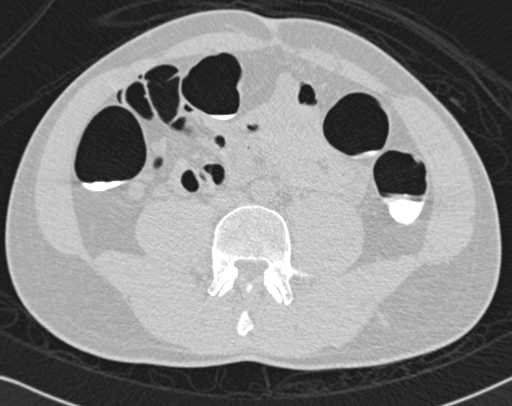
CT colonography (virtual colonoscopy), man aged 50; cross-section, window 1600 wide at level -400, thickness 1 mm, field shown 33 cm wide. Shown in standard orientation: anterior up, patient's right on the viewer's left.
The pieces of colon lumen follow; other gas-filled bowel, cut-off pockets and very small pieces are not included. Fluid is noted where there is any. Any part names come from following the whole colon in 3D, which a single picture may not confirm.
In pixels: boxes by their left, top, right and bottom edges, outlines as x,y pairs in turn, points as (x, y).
Patient supine (face up): fluid settles along the posterior wall.
Height: about 1 cm above the iliac crests. Colon lumen: 5 pieces.
Ascending colon, on the patient's right, at (l=75, t=106, r=145, b=189): 4.2 cm wide, fluid fills about 5%, contrast-tagged, about 1120 HU, up to 6 mm deep, fluid at (l=83, t=180, r=124, b=189). Transverse colon, near the midline, at (l=182, t=53, r=240, b=113): 3.2 cm wide, gas, with bright residue at its wall. Transverse colon, on the patient's left, at (l=324, t=93, r=387, b=154): 3.6 cm wide, almost all gas. Descending colon, on the patient's left, at outline (388,151,409,154,417,164,423,165,425,171,423,192,407,194,410,219,405,223,391,213,389,205,383,199,396,199,402,193,381,194,375,180,375,164): 2.6 cm wide, 20% of it is fluid, tagged (840 HU), up to 19 mm deep, fluid at (l=383, t=194, r=410, b=223). Descending colon, on the patient's left, at (l=413, t=202, r=422, b=220): 0.6 cm wide, fluid-filled, almost no gas, tagged bright, near 810 HU.
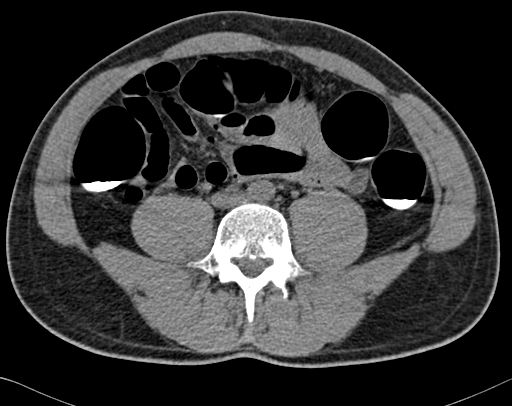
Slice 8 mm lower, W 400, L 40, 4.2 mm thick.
6 separate pieces of colon lumen.
Ascending colon, on the patient's right, at (l=74, t=108, r=144, b=190): 3.5 cm wide, fluid fills about 5%, tagged bright, near 1240 HU, up to 7 mm deep, fluid at (l=83, t=180, r=119, b=190). Transverse colon, on the patient's right, at outline (202,61,208,62,217,70,215,77,221,89,219,103,230,103,230,108,225,111,208,112,201,110,193,106,181,92,182,84,188,74): 2.2 cm wide. Transverse colon, near the midline, at (l=234, t=63, r=266, b=100): 1.8 cm wide. Transverse colon, near the midline, at (l=268, t=70, r=290, b=99): 1.3 cm wide. Transverse colon, on the patient's left, at (l=322, t=93, r=386, b=157): 3.9 cm wide. Descending colon, on the patient's left, at (l=373, t=151, r=424, b=208): 2.7 cm wide, fluid fills about 10%, contrast-tagged, about 820 HU, up to 8 mm deep, fluid at (l=384, t=197, r=415, b=208).
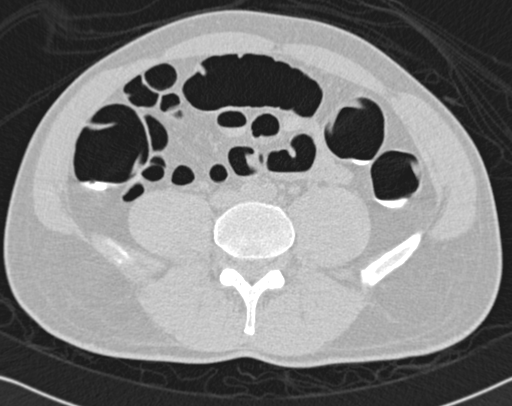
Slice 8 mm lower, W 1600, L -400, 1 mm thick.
The open lumen of the colon shows in 4 places.
Ascending colon, on the patient's right, at (l=74, t=104, r=147, b=189): 3.6 cm wide, 5% of it is fluid, tagged (490 HU), up to 6 mm deep, fluid at (l=80, t=180, r=116, b=189). Transverse colon, across the midline, at (l=183, t=54, r=321, b=115): 3.3 cm wide. Transverse colon, on the patient's left, at (l=325, t=99, r=383, b=164): 3.2 cm wide, fluid fills about 5%, tagged bright, near 570 HU, up to 5 mm deep, fluid at (l=345, t=157, r=369, b=164). Sigmoid-descending junction, on the patient's left, at (l=371, t=151, r=417, b=207): 2.6 cm wide, fluid fills about 10%, tagged (710 HU), up to 8 mm deep, fluid at (l=377, t=196, r=406, b=207).